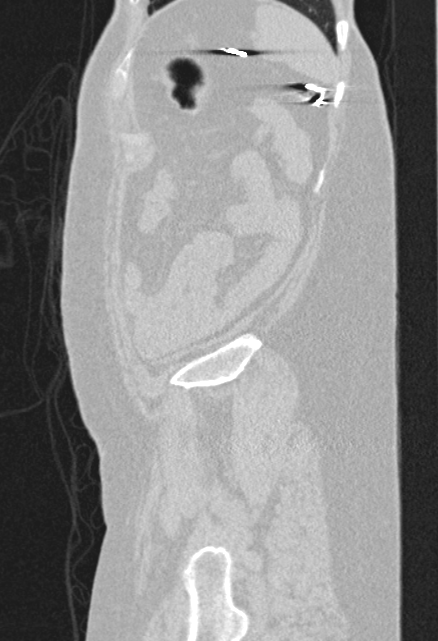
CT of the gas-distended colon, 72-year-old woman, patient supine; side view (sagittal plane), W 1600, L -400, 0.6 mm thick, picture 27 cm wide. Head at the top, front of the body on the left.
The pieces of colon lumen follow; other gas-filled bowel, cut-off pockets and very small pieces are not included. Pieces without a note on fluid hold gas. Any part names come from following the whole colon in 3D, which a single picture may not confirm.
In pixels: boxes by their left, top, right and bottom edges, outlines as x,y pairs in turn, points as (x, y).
The plane lies 12 cm left of the midline. Colon lumen: one piece.
1. Colonic loop: outline (180,60,189,61,198,70,199,74,198,80,193,83,188,90,189,98,193,102,189,106,186,104,182,106,180,101,174,95,177,82,173,77,171,68,176,61); 1.4 cm wide.